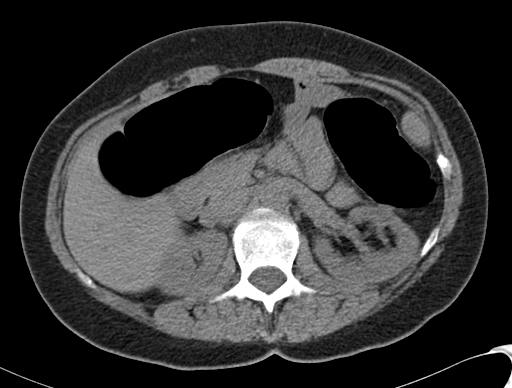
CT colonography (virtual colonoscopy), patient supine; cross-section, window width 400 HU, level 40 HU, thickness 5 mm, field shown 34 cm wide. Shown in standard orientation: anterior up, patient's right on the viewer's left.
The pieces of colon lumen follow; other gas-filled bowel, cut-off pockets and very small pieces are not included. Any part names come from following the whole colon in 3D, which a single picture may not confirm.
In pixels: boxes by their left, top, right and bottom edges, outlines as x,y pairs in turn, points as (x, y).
The slice lies about 12 cm above the top of the iliac crests. Colon lumen: 2 pieces.
1. Transverse colon running into the hepatic flexure, on the patient's right: outline (224,80,252,84,268,102,262,103,265,120,255,135,216,153,191,173,166,181,149,192,121,186,108,174,103,162,105,147,117,135,127,144,131,141,125,128,133,118,186,90,211,87); 5.2 cm wide; filled with gas.
2. Splenic flexure, on the patient's left: outline (357,99,386,110,396,135,424,162,428,171,424,181,432,189,427,199,386,202,369,193,350,173,330,139,326,113,339,101); 4.2 cm wide; gas-filled, no fluid.